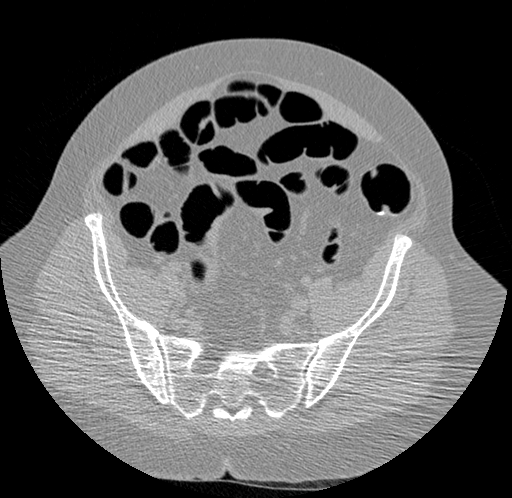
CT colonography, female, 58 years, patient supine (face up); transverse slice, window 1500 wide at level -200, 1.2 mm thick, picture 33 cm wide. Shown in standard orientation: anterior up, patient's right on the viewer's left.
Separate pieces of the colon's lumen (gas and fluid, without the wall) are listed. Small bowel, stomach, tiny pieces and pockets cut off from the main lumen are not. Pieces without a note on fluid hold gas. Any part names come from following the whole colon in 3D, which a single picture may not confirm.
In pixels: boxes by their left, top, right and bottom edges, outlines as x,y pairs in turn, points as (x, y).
Level: about 6 cm below the top of the iliac crests. The open lumen of the colon shows in 2 places.
1. Loop of colon, on the patient's right: outline (203,185,208,186,218,199,221,200,223,194,226,193,232,200,231,203,225,204,222,211,214,217,201,239,191,241,186,239,189,232,183,228,182,208,193,189); 2.1 cm wide.
2. Loop of colon, on the patient's left: (l=362, t=164, r=409, b=212); 2.2 cm wide.